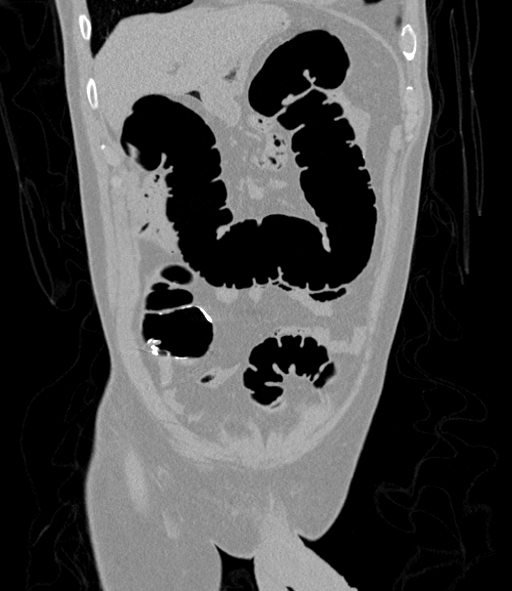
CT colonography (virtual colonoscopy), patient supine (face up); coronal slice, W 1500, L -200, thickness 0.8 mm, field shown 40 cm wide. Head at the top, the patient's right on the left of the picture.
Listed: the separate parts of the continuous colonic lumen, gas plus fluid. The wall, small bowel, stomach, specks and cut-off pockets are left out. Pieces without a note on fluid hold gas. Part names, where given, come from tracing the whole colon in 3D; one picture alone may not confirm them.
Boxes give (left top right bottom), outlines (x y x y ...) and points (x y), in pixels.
Colon lumen: 7 pieces.
| Part | Side | Place | Width | Content |
| --- | --- | --- | --- | --- |
| transverse colon running into the right colic (hepatic) flexure | across the midline | outline (312 90 325 95 323 105 339 105 341 114 332 119 347 121 353 138 344 141 358 146 364 163 357 168 369 176 375 223 365 265 350 281 315 290 307 281 302 288 284 280 279 265 277 277 265 283 254 277 241 288 209 283 185 261 179 230 167 215 173 187 166 177 174 167 164 167 167 155 161 152 158 165 147 169 137 147 126 141 127 154 121 143 133 105 144 96 164 96 196 114 213 134 210 149 218 152 220 172 210 182 223 183 226 195 218 209 231 214 215 228 216 240 239 222 255 220 258 227 269 215 284 215 315 226 330 253 329 225 301 186 301 172 309 167 297 163 300 152 292 149 294 134 305 124 289 129 277 119) | 4.7 cm | gas |
| cecum | on the patient's right | (143 307 212 356) | 3.7 cm | gas, with bright residue at its wall |
| cecum near the ascending colon | on the patient's right | (146 283 192 309) | 1.6 cm | gas |
| cecum-ascending junction | on the patient's right | (162 266 190 283) | 1.2 cm | gas |
| sigmoid colon | near the midline | outline (284 336 300 336 298 345 301 348 305 338 312 338 318 347 324 347 327 360 318 367 311 380 310 373 297 374 294 363 289 365 285 373 273 362 271 368 281 376 281 381 267 380 263 384 282 390 270 403 262 404 252 395 255 391 245 385 244 373 249 368 254 372 258 370 249 360 256 346 268 338 274 338 277 346 281 347 281 338) | 2.1 cm | gas |
| left colic (splenic) flexure running into the transverse colon | on the patient's left | outline (318 30 337 38 346 53 348 65 342 81 336 87 325 88 315 84 317 78 311 77 305 68 301 74 310 85 307 88 296 94 288 93 280 101 282 107 270 116 255 110 249 100 249 89 270 54 297 35) | 3.3 cm | gas |
| sigmoid colon | on the patient's left | (314 364 333 386) | 0.7 cm | gas |